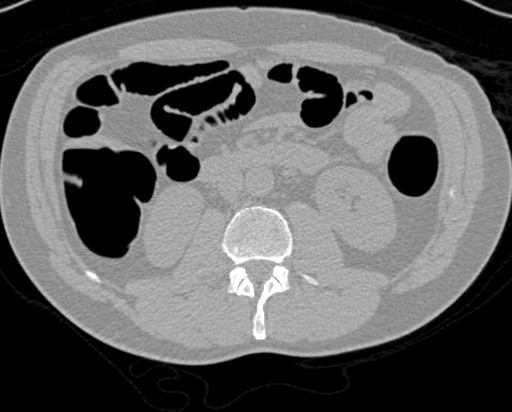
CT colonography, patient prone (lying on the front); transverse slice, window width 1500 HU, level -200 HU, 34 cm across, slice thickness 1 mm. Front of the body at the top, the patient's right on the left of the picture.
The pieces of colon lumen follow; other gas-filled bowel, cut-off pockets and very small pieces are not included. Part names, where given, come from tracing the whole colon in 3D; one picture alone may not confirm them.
Positions are pixels; a box gives two corners and an outline is an SVG path.
The slice lies about 6 cm above the iliac crests. Colon lumen: 2 pieces.
1. Ascending colon near the cecum, on the patient's right: x1=63 y1=148 x2=155 y2=257; 4.2 cm wide; filled with gas.
2. Descending colon, on the patient's left: x1=388 y1=136 x2=437 y2=195; 3.1 cm wide; no fluid.